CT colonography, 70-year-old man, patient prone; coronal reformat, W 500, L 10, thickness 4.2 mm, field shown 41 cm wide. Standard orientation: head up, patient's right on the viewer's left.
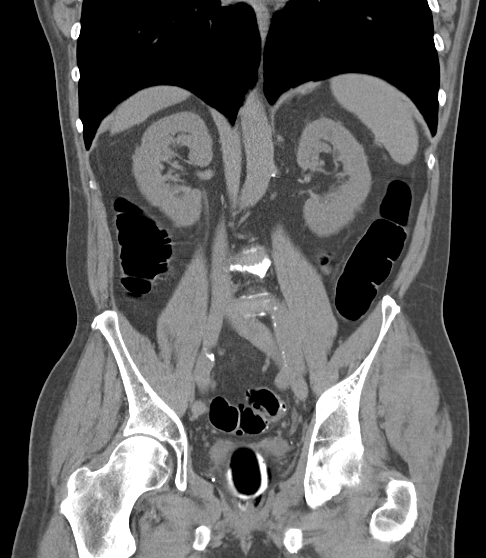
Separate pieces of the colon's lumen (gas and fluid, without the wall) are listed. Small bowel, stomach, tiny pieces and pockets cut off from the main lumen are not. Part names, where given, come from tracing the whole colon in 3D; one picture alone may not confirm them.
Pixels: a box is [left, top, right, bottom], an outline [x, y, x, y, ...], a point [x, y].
Colon lumen: 9 pieces.
1. Ascending colon near the hepatic flexure, on the patient's right: [116, 200, 137, 210]; 0.8 cm wide; filled with gas.
2. Ascending colon near the hepatic flexure, on the patient's right: [117, 215, 169, 276]; 3.4 cm wide; filled with gas.
3. Ascending colon near the cecum, on the patient's right: [123, 279, 149, 291]; 0.9 cm wide; gas-filled, no fluid.
4. Sigmoid colon, on the patient's right: [211, 399, 236, 429]; 1.8 cm wide; gas only.
5. Rectum, near the midline: [234, 452, 258, 490]; 2.0 cm wide; gas, with bright residue at its wall.
6. Sigmoid colon, near the midline: [241, 410, 263, 431]; 1.2 cm wide; gas-filled, no fluid.
7. Sigmoid colon, near the midline: outline [261, 390, 265, 390, 268, 392, 276, 401, 277, 407, 274, 411, 272, 409, 267, 408, 257, 398, 257, 394]; 1.1 cm wide; gas-filled, no fluid.
8. Descending colon near the sigmoid colon, on the patient's left: outline [378, 220, 402, 230, 401, 248, 394, 259, 388, 255, 384, 257, 390, 262, 385, 277, 379, 283, 368, 281, 375, 291, 366, 308, 358, 316, 348, 317, 341, 313, 336, 304, 338, 283, 346, 273, 355, 249]; 3.0 cm wide; no fluid.
9. Descending colon, on the patient's left: [382, 183, 409, 222]; 2.1 cm wide; filled with gas.